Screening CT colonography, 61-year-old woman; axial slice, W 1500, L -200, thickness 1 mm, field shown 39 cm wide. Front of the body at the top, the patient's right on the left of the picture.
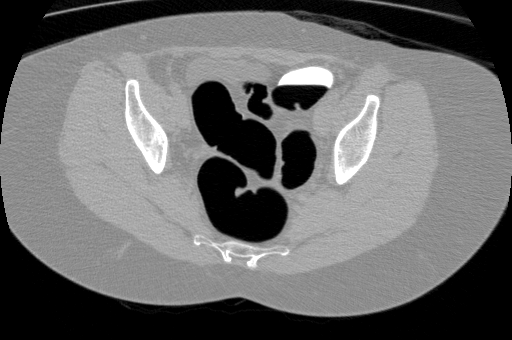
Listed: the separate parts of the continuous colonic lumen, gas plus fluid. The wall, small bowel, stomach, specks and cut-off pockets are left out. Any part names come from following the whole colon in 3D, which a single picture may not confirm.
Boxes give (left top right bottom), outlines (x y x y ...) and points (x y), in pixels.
The fluid lies against the anterior wall of the bowel, so the patient is prone (lying on the front).
Level: about 10 cm below the top of the iliac crests. 4 separate pieces of colon lumen.
Sigmoid colon, near the midline, at outline (208 82 217 82 225 88 234 110 243 121 256 121 273 136 275 158 270 177 261 176 257 170 240 163 218 149 216 144 210 145 204 138 196 123 192 97 198 87): 3.4 cm wide, filled with gas. Rectum near the sigmoid colon, across the midline, at outline (216 157 232 163 244 175 245 185 234 188 235 198 248 191 255 195 265 188 281 196 286 215 275 235 263 240 246 240 214 226 199 188 198 175 203 164): 3.6 cm wide, no fluid. Sigmoid colon, on the patient's left, at (273 67 329 109): 2.6 cm wide, about 50% fluid, tagged (1160 HU), up to 16 mm deep, fluid at (279 67 329 87). Sigmoid colon, on the patient's left, at (282 131 315 188): 2.5 cm wide, gas-filled, no fluid.